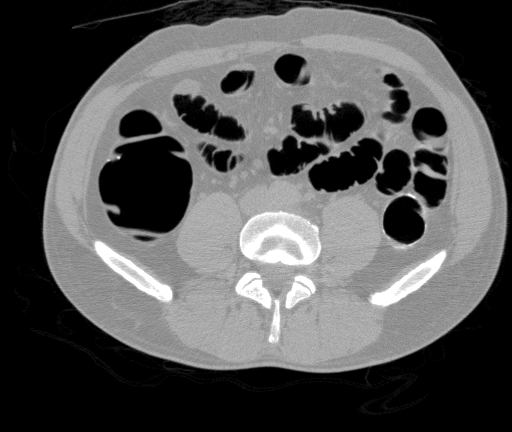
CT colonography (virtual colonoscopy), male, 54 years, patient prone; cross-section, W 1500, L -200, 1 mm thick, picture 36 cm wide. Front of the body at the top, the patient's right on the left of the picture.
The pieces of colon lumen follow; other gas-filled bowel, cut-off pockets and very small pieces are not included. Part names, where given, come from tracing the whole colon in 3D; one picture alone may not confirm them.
Boxes give (left top right bottom), outlines (x y x y ...) and points (x y), in pixels.
The slice lies about 1 cm below the iliac crests. 3 separate pieces of colon lumen.
Ascending colon near the cecum, on the patient's right, at (99 136 191 231): 5.3 cm wide, gas-filled, no fluid. Cecum near the ascending colon, on the patient's right, at (120 110 160 136): 1.7 cm wide, no fluid. Sigmoid-descending junction, on the patient's left, at (384 197 423 242): 2.4 cm wide, gas, with bright residue at its wall.